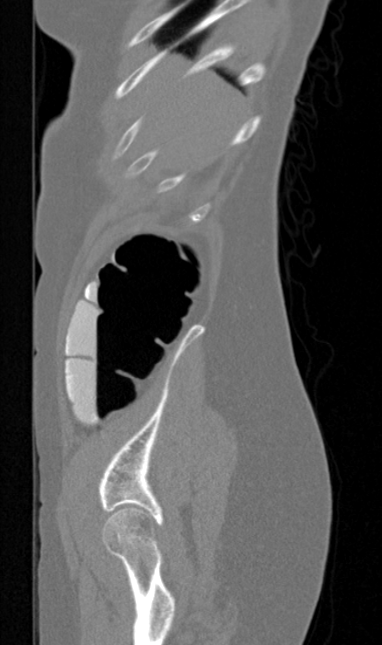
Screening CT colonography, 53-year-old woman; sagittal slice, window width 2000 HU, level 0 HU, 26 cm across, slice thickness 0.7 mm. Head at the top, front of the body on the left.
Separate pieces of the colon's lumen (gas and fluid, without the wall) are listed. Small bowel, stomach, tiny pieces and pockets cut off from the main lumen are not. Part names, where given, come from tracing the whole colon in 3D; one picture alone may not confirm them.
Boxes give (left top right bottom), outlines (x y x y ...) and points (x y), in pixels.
Position: prone, as the fluid layers on the front side.
The plane lies 11 cm right of the midline. Colon lumen: one piece.
1. Stretch from the ascending colon to the cecum: outline (138 235 172 241 179 257 187 262 190 260 183 246 189 249 197 262 198 281 190 292 186 289 183 293 190 303 179 318 181 324 176 335 169 342 158 336 153 338 163 350 148 374 141 378 120 368 114 370 132 383 131 401 97 419 77 419 66 389 66 361 71 356 66 349 67 330 76 304 90 302 85 288 101 281 101 269 111 263 123 273 128 271 117 262 116 251); 5.3 cm wide; 25% of it is fluid, contrast-tagged, about 440 HU, up to 25 mm deep, fluid at (65 281 101 419).